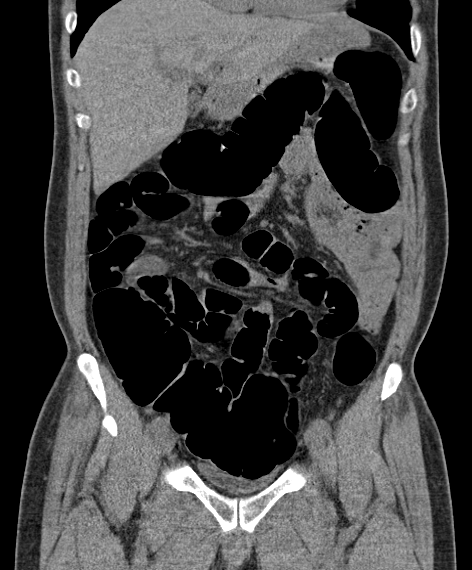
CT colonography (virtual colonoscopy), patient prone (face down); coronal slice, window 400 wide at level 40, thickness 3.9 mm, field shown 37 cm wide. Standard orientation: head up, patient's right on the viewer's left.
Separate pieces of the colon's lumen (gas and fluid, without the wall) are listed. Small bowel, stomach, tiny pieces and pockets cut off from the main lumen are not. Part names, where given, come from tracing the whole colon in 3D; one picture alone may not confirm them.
Pixels: a box is [left, top, right, bottom], an outline [x, y, x, y, ...], a point [x, y].
7 separate pieces of colon lumen.
1. Colon, on the patient's right: outline [108, 290, 135, 293, 143, 303, 149, 302, 162, 312, 162, 320, 168, 322, 162, 332, 164, 336, 176, 327, 186, 338, 187, 358, 146, 403, 136, 402, 127, 391, 127, 379, 118, 375, 99, 335, 94, 301]; 4.8 cm wide; gas-filled, no fluid.
2. Colon, across the midline: outline [195, 364, 203, 370, 210, 365, 217, 371, 220, 384, 213, 389, 220, 395, 224, 389, 228, 392, 224, 408, 227, 414, 252, 377, 260, 377, 275, 407, 271, 382, 281, 386, 285, 401, 280, 420, 293, 443, 284, 460, 278, 457, 276, 435, 269, 442, 273, 467, 257, 477, 244, 476, 244, 466, 233, 474, 210, 456, 190, 448, 190, 431, 174, 427, 173, 409, 157, 408, 155, 404]; 4.4 cm wide; no fluid.
3. Colon, across the midline: outline [303, 76, 320, 81, 320, 103, 311, 112, 306, 105, 303, 107, 297, 129, 285, 143, 279, 142, 282, 153, 250, 191, 201, 193, 191, 190, 187, 178, 184, 186, 171, 180, 163, 162, 168, 150, 179, 145, 184, 135, 195, 131, 213, 134, 222, 154, 230, 149, 222, 140, 226, 135, 242, 136, 233, 126, 240, 119, 249, 120, 244, 113, 251, 103, 257, 98, 267, 101, 265, 94, 274, 85]; 3.5 cm wide; no fluid.
4. Colon, on the patient's left: outline [299, 311, 303, 313, 304, 319, 309, 325, 308, 333, 314, 337, 316, 345, 307, 357, 298, 352, 295, 355, 295, 358, 300, 361, 298, 371, 281, 371, 275, 366, 275, 363, 280, 361, 277, 358, 270, 357, 270, 346, 273, 341, 284, 342, 284, 339, 277, 335, 281, 323]; 2.1 cm wide; gas-filled, no fluid.
5. Colon, on the patient's left: outline [333, 97, 348, 108, 365, 135, 368, 143, 365, 150, 376, 161, 371, 172, 376, 173, 382, 166, 393, 175, 396, 195, 383, 209, 367, 211, 349, 202, 323, 166, 316, 130, 326, 115, 322, 112, 324, 105]; 3.8 cm wide; no fluid.
6. Colon, on the patient's left: [334, 337, 374, 383]; 2.8 cm wide; no fluid.
7. Colon, on the patient's left: outline [352, 51, 387, 58, 396, 70, 398, 82, 394, 120, 387, 134, 378, 135, 370, 128, 351, 82, 336, 72, 339, 57]; 3.7 cm wide; gas only.